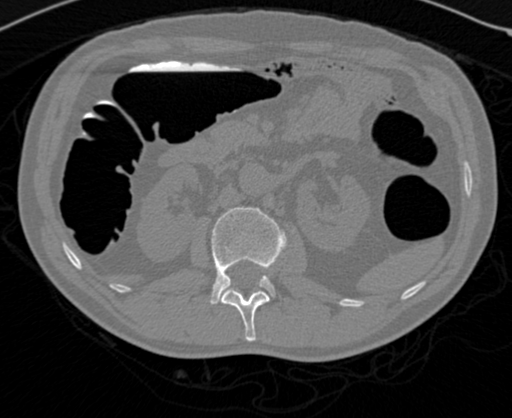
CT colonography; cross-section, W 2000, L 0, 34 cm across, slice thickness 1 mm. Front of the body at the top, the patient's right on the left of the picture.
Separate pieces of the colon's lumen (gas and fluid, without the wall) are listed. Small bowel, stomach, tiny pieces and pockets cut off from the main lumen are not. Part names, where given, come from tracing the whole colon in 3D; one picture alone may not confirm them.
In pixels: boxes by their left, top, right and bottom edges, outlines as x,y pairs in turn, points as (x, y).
Position: prone (lying on the front), as the fluid layers on the front side.
Level: about 10 cm above the iliac crests. 4 separate pieces of colon lumen.
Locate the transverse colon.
On the patient's right, outline (162,61,239,67,243,73,276,82,280,89,273,96,217,112,211,124,195,130,184,141,169,142,161,137,160,122,156,120,151,125,153,139,148,140,114,98,113,89,130,69), 4.5 cm wide, fluid fills about 10%, tagged (800 HU), up to 9 mm deep, fluid at (l=129, t=61, r=242, b=73); on the patient's left, (l=373, t=111, r=436, b=165), 2.8 cm wide, filled with gas.
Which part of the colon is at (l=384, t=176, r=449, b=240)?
Descending colon, 3.8 cm wide, gas only.
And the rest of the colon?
Ascending colon, on the patient's right, outline (102,100,113,103,141,147,137,160,130,161,131,173,120,164,114,167,129,183,130,204,124,210,122,229,115,226,117,238,111,237,101,251,91,253,79,245,75,230,66,224,60,202,74,142,95,139,82,122,106,120,94,109), 4.2 cm wide, under 5% fluid, tagged (720 HU), up to 5 mm deep, fluid at (l=97, t=100, r=113, b=106).
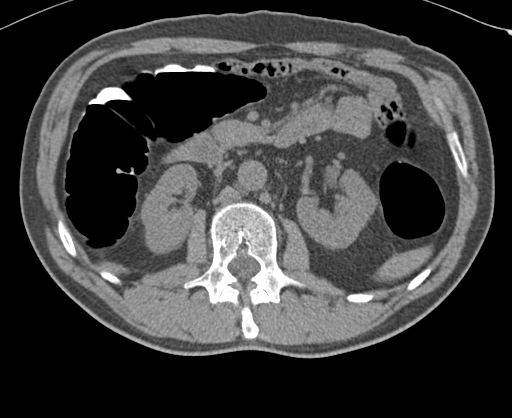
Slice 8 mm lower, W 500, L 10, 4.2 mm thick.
The open lumen of the colon shows in 3 places.
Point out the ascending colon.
On the patient's right, outline (107,88,123,91,146,120,152,135,107,101,102,104,144,141,146,150,142,155,146,162,137,172,132,164,128,170,114,167,116,175,135,180,133,209,124,217,126,226,118,237,112,235,112,242,97,244,70,215,67,204,73,194,67,190,67,178,75,134,90,102), 3.8 cm wide, fluid fills about 5%, contrast-tagged, about 1050 HU, up to 12 mm deep, fluid at (l=90, t=88, r=128, b=105).
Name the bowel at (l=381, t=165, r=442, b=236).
Descending colon, 3.8 cm wide, gas only.
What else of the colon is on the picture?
Transverse colon, on the patient's right, outline (170,66,213,69,216,75,225,78,252,81,264,94,212,115,203,128,173,140,160,129,161,123,154,114,127,89,131,88,133,94,136,89,141,98,139,79,149,76,156,90,157,72), 4.0 cm wide, about 5% fluid, tagged (650 HU), up to 5 mm deep, fluid at (l=159, t=66, r=214, b=73).
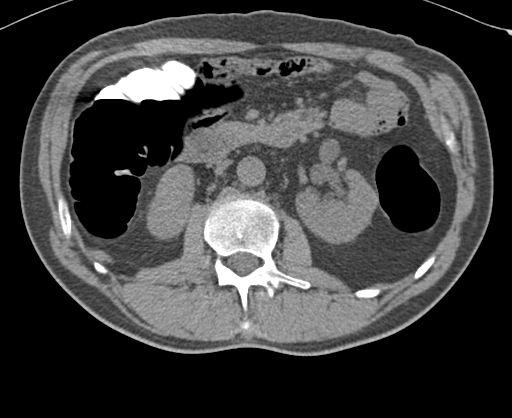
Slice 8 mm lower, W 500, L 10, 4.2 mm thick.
Colon lumen: 3 pieces.
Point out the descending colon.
On the patient's left, (l=377, t=149, r=438, b=229), 3.5 cm wide, no fluid.
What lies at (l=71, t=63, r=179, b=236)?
Ascending colon near the cecum, 4.5 cm wide, about 20% fluid, tagged bright, near 950 HU, up to 27 mm deep, fluid at (l=97, t=63, r=178, b=103).
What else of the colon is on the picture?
Transverse colon, on the patient's right, (l=185, t=82, r=201, b=110), 0.9 cm wide, filled with gas.